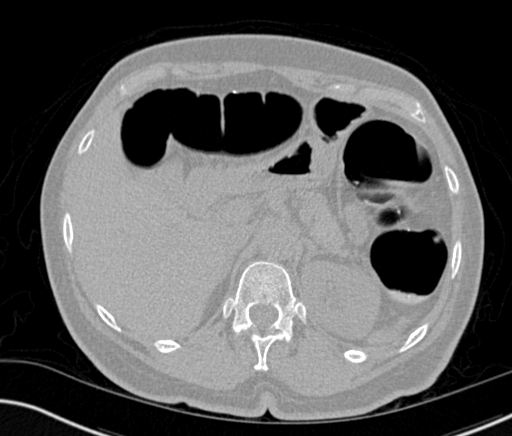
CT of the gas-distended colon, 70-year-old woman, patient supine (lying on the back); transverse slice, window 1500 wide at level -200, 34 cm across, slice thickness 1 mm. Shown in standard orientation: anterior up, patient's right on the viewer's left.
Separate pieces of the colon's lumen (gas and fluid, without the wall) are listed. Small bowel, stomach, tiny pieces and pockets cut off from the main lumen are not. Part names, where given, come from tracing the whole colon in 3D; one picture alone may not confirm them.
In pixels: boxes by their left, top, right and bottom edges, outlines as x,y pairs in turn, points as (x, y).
Level: about 15 cm above the iliac crests. The open lumen of the colon shows in 4 places.
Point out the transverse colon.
Transverse colon running into the hepatic flexure, on the patient's right, (l=121, t=89, r=301, b=165), 3.4 cm wide, gas-filled, no fluid; on the patient's left, (l=344, t=121, r=430, b=182), 3.8 cm wide, no fluid.
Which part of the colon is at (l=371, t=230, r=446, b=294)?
Descending colon near the splenic flexure, 3.9 cm wide, filled with gas.
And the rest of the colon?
Splenic flexure, on the patient's left, (l=382, t=212, r=397, b=222), 0.6 cm wide, gas-filled, no fluid.